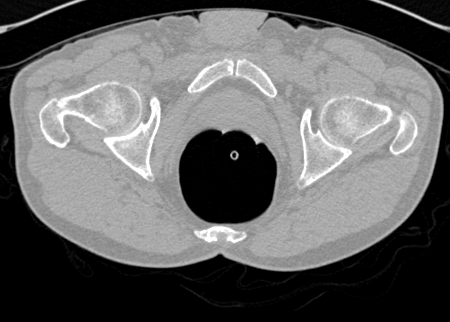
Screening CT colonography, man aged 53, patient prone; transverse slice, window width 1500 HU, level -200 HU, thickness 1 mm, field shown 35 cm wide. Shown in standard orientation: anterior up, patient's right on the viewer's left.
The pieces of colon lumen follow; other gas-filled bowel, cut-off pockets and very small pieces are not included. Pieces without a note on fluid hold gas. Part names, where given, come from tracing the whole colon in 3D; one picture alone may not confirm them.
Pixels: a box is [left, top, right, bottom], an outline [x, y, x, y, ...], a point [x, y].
Level: about 14 cm below the iliac crests. Colon lumen: one piece.
| Part | Side | Place | Width | Content |
| --- | --- | --- | --- | --- |
| rectum | across the midline | [179, 130, 275, 222] | 6.8 cm | gas-filled; some tagged residue lies along the wall |